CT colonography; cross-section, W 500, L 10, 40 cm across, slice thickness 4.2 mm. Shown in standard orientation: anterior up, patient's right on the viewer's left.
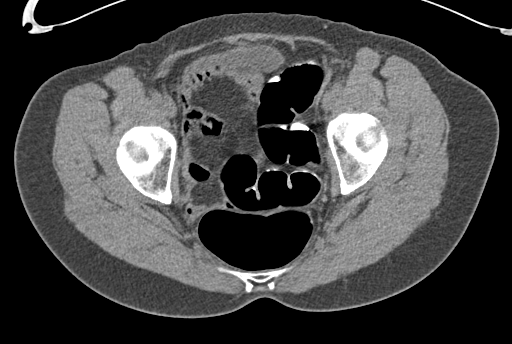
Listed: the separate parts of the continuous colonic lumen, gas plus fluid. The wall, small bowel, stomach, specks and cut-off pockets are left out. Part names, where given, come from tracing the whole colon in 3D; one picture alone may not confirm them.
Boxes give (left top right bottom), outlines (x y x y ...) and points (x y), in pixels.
The fluid lies against the front wall of the bowel, so the patient is prone.
Level: about 13 cm below the top of the iliac crests. The open lumen of the colon shows in 4 places.
Upper rectum or lowest sigmoid colon, across the midline, at (199 211 310 269): 4.2 cm wide, almost all gas. Sigmoid colon, near the midline, at outline (236 156 248 157 254 163 254 181 242 191 247 194 252 190 258 203 262 199 259 180 264 173 283 173 289 191 294 187 291 178 293 174 312 176 318 188 303 203 280 202 266 207 244 208 231 199 223 178 229 161): 2.3 cm wide, gas-filled, no fluid. Sigmoid colon, near the midline, at (260 66 320 122): 2.7 cm wide, gas, with bright residue at its wall. Sigmoid colon, on the patient's left, at (261 123 317 163): 2.2 cm wide, 10% of it is fluid, contrast-tagged, about 760 HU, up to 8 mm deep, fluid at (291 123 308 132).